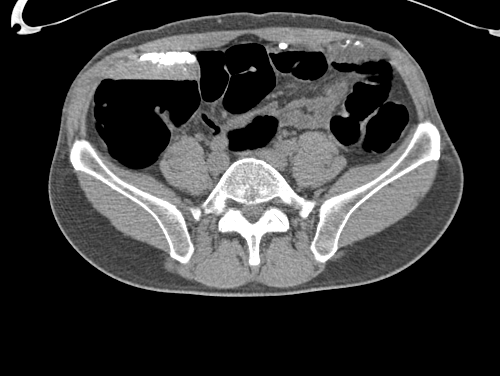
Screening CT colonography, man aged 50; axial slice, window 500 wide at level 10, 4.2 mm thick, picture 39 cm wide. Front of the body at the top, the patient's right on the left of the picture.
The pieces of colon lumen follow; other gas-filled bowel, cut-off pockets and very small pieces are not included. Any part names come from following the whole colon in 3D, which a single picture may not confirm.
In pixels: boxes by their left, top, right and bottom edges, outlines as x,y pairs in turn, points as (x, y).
The fluid lies against the anterior wall of the bowel, so the patient is prone (lying on the front).
Level: about 3 cm below the top of the iliac crests. The open lumen of the colon shows in 3 places.
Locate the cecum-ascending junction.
Cecum near the ascending colon, on the patient's right, (l=95, t=53, r=198, b=158), 4.2 cm wide, 25% of it is fluid, near 120 HU, up to 23 mm deep, fluid at (l=108, t=53, r=196, b=82); on the patient's right, (l=125, t=159, r=152, b=166), 0.5 cm wide, gas only.
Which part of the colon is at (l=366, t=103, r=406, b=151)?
Sigmoid-descending junction, 1.9 cm wide, gas-filled, no fluid.
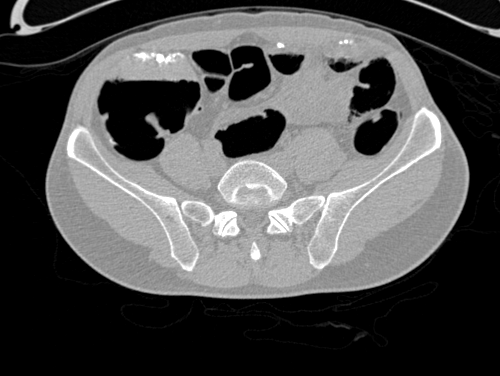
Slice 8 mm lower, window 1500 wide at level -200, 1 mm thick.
2 separate pieces of colon lumen.
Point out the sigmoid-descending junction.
On the patient's left, outline (384,110,395,113,396,126,391,136,378,151,372,154,359,151,355,146,355,136,358,128,370,120,372,123,377,122,383,116,381,112), 2.3 cm wide, filled with gas.
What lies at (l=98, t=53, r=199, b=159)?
Cecum near the ascending colon, 4.6 cm wide, fluid fills about 25%, near 100 HU, up to 24 mm deep, fluid at (l=108, t=53, r=194, b=83).
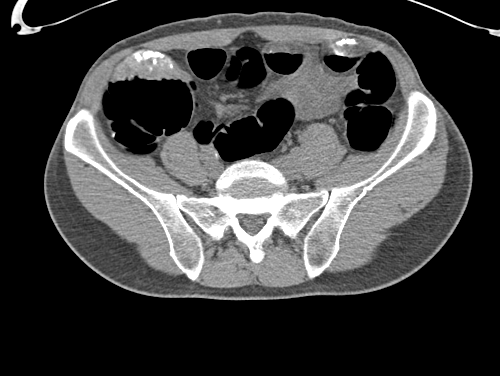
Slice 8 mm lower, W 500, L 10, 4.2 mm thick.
4 separate pieces of colon lumen.
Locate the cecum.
On the patient's right, (l=104, t=51, r=191, b=134), 5.3 cm wide, 35% of it is fluid, untagged (100 HU), up to 28 mm deep, fluid at (l=108, t=51, r=189, b=86); cecum near the ascending colon, on the patient's right, outline (115,123,126,124,135,128,141,134,152,137,153,139,146,142,126,145,116,138,116,135,120,131,118,129,114,129,113,124), 1.4 cm wide, gas-filled, no fluid.
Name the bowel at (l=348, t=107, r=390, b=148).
Sigmoid-descending junction, 2.6 cm wide, no fluid.
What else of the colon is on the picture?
Sigmoid colon, on the patient's left, (l=348, t=93, r=358, b=104), 0.6 cm wide, gas-filled, no fluid.